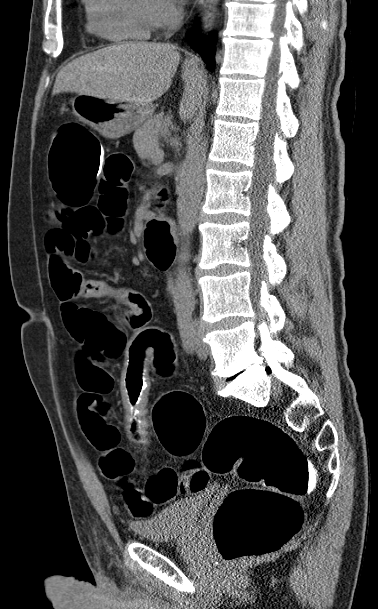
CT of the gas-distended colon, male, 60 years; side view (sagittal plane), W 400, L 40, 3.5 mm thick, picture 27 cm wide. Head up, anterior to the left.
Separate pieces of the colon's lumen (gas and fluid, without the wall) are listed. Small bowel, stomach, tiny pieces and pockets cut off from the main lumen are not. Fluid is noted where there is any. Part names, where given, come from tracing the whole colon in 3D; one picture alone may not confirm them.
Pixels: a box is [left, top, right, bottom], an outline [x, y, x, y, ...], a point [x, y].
The fluid lies against the back wall of the bowel, so the patient is supine (face up).
The plane lies in the midline. 5 separate pieces of colon lumen.
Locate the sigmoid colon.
Outline [148, 330, 157, 331, 167, 336, 173, 359, 166, 365, 157, 365, 156, 357, 158, 349, 147, 343, 142, 346, 142, 355, 139, 360, 141, 386, 135, 400, 132, 401, 127, 386, 130, 349, 140, 334], 1.1 cm wide, gas-filled; some tagged residue lies along the wall; [153, 392, 204, 453], 3.5 cm wide.
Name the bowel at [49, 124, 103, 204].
Transverse colon, 3.6 cm wide, a little fluid, contrast-tagged, about 480 HU, up to 4 mm deep, fluid at [98, 148, 103, 171].
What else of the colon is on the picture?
Rectosigmoid region, outline [232, 417, 267, 423, 288, 437, 315, 470, 312, 490, 291, 492, 266, 483, 264, 477, 250, 480, 241, 476, 239, 468, 246, 459, 245, 453, 227, 470, 209, 468, 203, 458, 205, 445, 216, 426], 3.4 cm wide, fluid fills about 5%, tagged (790 HU), up to 7 mm deep, fluid at [306, 461, 315, 492].
Rectum, [214, 490, 301, 557], 4.3 cm wide.